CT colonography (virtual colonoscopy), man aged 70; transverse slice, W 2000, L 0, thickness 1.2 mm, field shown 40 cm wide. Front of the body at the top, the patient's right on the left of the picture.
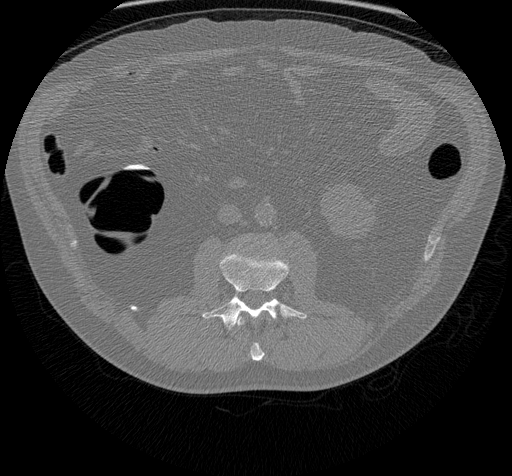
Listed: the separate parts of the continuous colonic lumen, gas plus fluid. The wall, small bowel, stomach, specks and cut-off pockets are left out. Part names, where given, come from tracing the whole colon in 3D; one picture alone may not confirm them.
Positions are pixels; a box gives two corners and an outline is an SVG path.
The fluid lies against the anterior wall of the bowel, so the patient is prone (lying on the front).
The slice lies about 7 cm above the top of the iliac crests. Colon lumen: 4 pieces.
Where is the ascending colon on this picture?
On the patient's right, outline M98 178H103L94 191L83 202L80 196L82 188L87 183Z, 0.8 cm wide, gas-filled, no fluid; on the patient's right, x1=90 y1=164 x2=163 y2=232, 4.1 cm wide, 5% of it is fluid, contrast-tagged, about 860 HU, up to 6 mm deep, fluid at x1=124 y1=164 x2=148 y2=171; on the patient's right, outline M95 235L102 236L104 238H112L120 243L123 249L119 252H108L98 244L95 239Z, 1.1 cm wide, filled with gas.
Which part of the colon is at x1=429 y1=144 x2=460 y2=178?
Descending colon, 2.3 cm wide, no fluid.
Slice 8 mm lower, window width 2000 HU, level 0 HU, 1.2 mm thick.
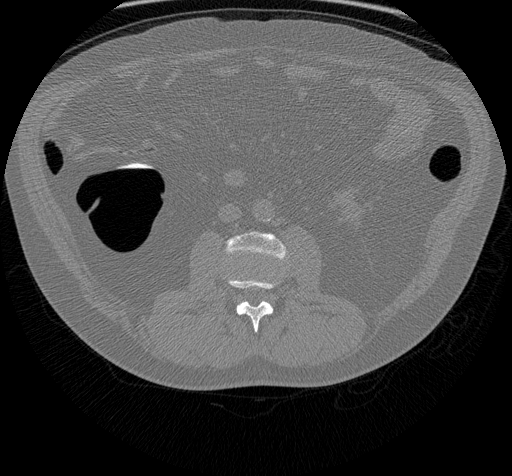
Colon lumen: 2 pieces.
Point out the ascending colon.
On the patient's right, x1=77 y1=163 x2=163 y2=251, 4.7 cm wide, under 5% fluid, tagged bright, near 790 HU, up to 5 mm deep, fluid at x1=118 y1=163 x2=151 y2=169.
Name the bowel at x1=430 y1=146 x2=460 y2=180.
Descending colon, 2.2 cm wide, gas only.
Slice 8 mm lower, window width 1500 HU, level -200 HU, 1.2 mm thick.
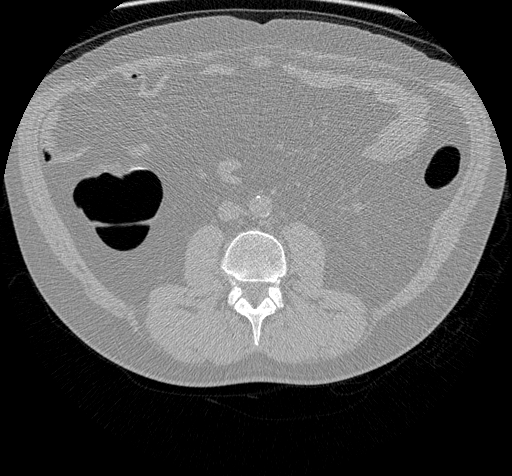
3 separate pieces of colon lumen.
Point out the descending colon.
On the patient's left, x1=425 y1=147 x2=459 y2=187, 2.2 cm wide, gas only.
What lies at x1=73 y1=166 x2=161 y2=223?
Ascending colon, 3.6 cm wide, a little fluid, tagged (300 HU), up to 5 mm deep, fluid at x1=130 y1=166 x2=145 y2=171.
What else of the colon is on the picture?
Ascending colon, on the patient's right, x1=96 y1=225 x2=148 y2=250, 1.8 cm wide, filled with gas.